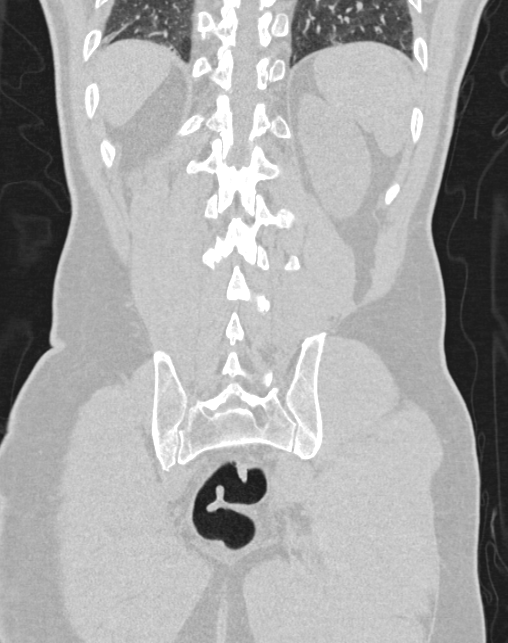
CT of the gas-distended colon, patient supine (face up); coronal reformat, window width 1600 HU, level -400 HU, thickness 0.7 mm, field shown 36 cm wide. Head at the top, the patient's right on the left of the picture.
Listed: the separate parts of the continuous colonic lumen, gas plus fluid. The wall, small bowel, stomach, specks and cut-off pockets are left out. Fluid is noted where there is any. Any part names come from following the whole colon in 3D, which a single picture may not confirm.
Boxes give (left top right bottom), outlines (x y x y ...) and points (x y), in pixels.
The open lumen of the colon shows in one place.
| Part | Side | Place | Width |
| --- | --- | --- | --- |
| rectum near the sigmoid colon | near the midline | outline (229 463 243 484 247 482 248 471 254 469 261 471 265 480 265 491 257 501 227 501 224 499 225 488 219 484 214 488 215 499 205 506 208 513 218 509 230 510 252 522 251 538 236 548 222 538 201 534 193 519 198 493 215 472) | 2.2 cm |